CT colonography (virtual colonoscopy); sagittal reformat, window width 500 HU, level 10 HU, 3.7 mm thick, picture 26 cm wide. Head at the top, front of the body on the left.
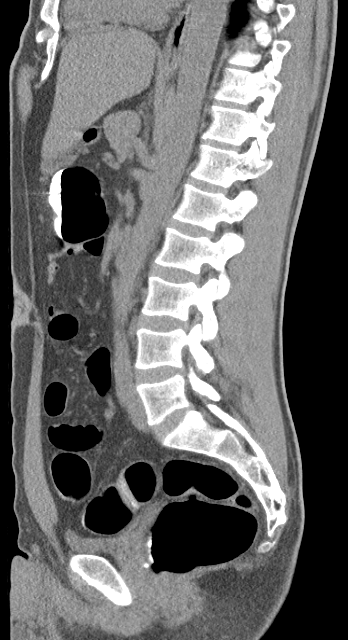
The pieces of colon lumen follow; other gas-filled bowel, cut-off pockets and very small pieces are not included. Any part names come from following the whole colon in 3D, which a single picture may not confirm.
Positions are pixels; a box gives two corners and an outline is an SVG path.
Position: prone (lying on the front), as the fluid layers on the front side.
The plane lies 1 cm left of the midline. The open lumen of the colon shows in 6 places.
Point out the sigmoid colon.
x1=52 y1=455 x2=88 y2=494, 2.4 cm wide, no fluid; outline M111 488L114 489L117 499L129 515L128 519L126 523L114 531L104 532L95 530L88 523V507L91 502L97 498L102 501Z, 2.4 cm wide, gas only; x1=127 y1=463 x2=154 y2=500, 1.8 cm wide, gas only.
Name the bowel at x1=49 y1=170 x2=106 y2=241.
Transverse colon, 3.2 cm wide, about 20% fluid, tagged (880 HU), up to 11 mm deep, fluid at x1=49 y1=170 x2=63 y2=236.
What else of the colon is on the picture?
Rectum, x1=148 y1=500 x2=255 y2=571, 4.7 cm wide, gas, with bright residue at its wall.
Upper rectum or lowest sigmoid colon, x1=164 y1=461 x2=236 y2=498, 2.1 cm wide, no fluid.